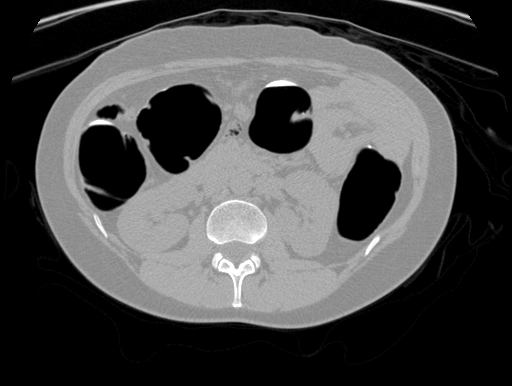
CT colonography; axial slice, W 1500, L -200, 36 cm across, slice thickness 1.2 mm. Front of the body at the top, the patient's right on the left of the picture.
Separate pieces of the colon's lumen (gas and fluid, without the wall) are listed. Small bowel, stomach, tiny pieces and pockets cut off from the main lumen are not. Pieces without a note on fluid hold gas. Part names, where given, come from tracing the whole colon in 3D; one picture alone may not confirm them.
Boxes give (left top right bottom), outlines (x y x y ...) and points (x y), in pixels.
Patient prone (lying on the front): fluid settles along the front wall.
Height: about 8 cm above the top of the iliac crests. 5 separate pieces of colon lumen.
| Part | Side | Place | Width | Content |
| --- | --- | --- | --- | --- |
| ascending colon near the right colic (hepatic) flexure | on the patient's right | (79 120 145 198) | 3.5 cm | under 5% fluid, tagged bright, near 760 HU, up to 6 mm deep, fluid at (90 120 109 127) |
| right colic (hepatic) flexure running into the ascending colon | on the patient's right | outline (86 190 106 197 111 197 123 202 109 209 102 209 94 204) | 0.9 cm | gas |
| transverse colon running into the right colic (hepatic) flexure | on the patient's right | (137 85 220 173) | 4.7 cm | gas |
| transverse colon near the left colic (splenic) flexure | on the patient's left | (249 80 311 152) | 2.8 cm | about 5% fluid, tagged (1050 HU), up to 6 mm deep, fluid at (266 80 297 88) |
| descending colon | on the patient's left | (338 149 400 239) | 3.6 cm | gas |